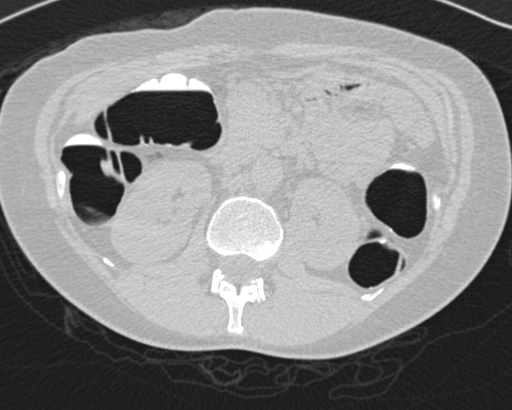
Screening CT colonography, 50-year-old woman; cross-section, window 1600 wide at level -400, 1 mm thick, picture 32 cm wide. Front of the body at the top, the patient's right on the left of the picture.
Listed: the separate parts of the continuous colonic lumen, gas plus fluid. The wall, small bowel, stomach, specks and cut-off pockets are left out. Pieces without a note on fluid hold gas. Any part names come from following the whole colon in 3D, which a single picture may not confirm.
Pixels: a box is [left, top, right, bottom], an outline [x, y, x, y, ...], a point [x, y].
Patient prone (face down): fluid settles along the anterior wall.
Height: about 10 cm above the iliac crests. The open lumen of the colon shows in 6 places.
1. Right colic (hepatic) flexure running into the ascending colon, on the patient's right: outline [77, 135, 88, 135, 99, 141, 98, 147, 105, 151, 105, 158, 99, 160, 103, 175, 123, 187, 112, 215, 84, 206, 87, 212, 96, 217, 83, 219, 74, 208, 70, 191, 73, 172, 61, 158, 65, 144]; 2.4 cm wide; fluid fills about 10%, tagged (640 HU), up to 8 mm deep, fluid at [65, 135, 99, 147].
2. Transverse colon, on the patient's right: [95, 114, 106, 137]; 0.6 cm wide.
3. Transverse colon, on the patient's right: [107, 73, 220, 149]; 4.2 cm wide; fluid fills about 15%, tagged (550 HU), up to 13 mm deep, fluid at [133, 73, 210, 93].
4. Right colic (hepatic) flexure, on the patient's right: [121, 152, 140, 181]; 1.1 cm wide.
5. Descending colon, on the patient's left: [349, 243, 397, 286]; 2.5 cm wide.
6. Transverse colon, on the patient's left: [366, 163, 425, 237]; 3.5 cm wide; fluid fills about 5%, tagged (490 HU), up to 7 mm deep, fluid at [391, 163, 416, 173].
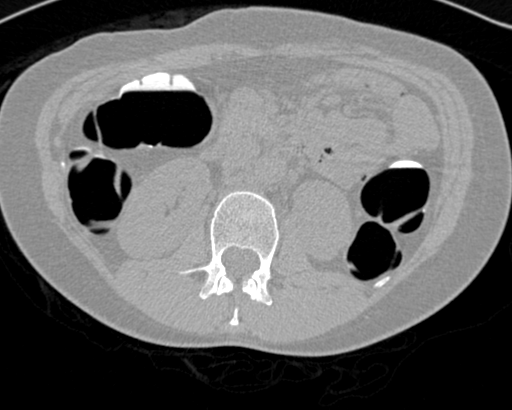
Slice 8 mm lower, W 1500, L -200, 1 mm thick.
Colon lumen: 6 pieces.
1. Ascending colon near the right colic (hepatic) flexure, on the patient's right: [69, 159, 130, 223]; 2.7 cm wide.
2. Transverse colon, on the patient's right: [84, 113, 96, 140]; 0.7 cm wide.
3. Transverse colon, on the patient's right: [97, 72, 211, 148]; 4.3 cm wide; about 15% fluid, contrast-tagged, about 580 HU, up to 15 mm deep, fluid at [120, 72, 194, 95].
4. Descending colon, on the patient's left: [348, 222, 400, 279]; 2.7 cm wide.
5. Transverse colon, on the patient's left: [361, 161, 428, 221]; 3.0 cm wide; 10% of it is fluid, contrast-tagged, about 1330 HU, up to 6 mm deep, fluid at [390, 161, 421, 169].
6. Transverse colon, on the patient's left: [400, 213, 422, 232]; 0.7 cm wide.
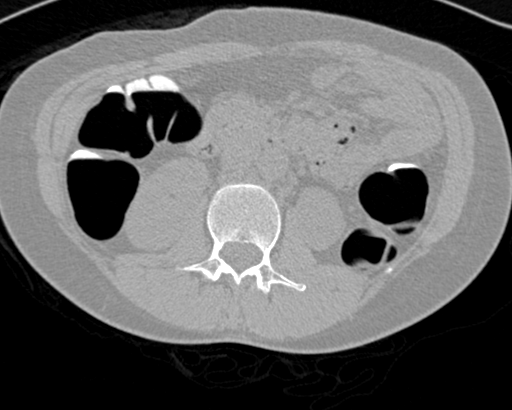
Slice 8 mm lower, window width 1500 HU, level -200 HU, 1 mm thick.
The open lumen of the colon shows in 4 places.
1. Ascending colon near the right colic (hepatic) flexure, on the patient's right: [67, 150, 138, 239]; 3.8 cm wide; 5% of it is fluid, tagged bright, near 710 HU, up to 8 mm deep, fluid at [70, 150, 99, 161].
2. Transverse colon, on the patient's right: outline [155, 75, 170, 79, 182, 99, 196, 111, 200, 127, 193, 137, 174, 142, 169, 139, 178, 112, 175, 110, 163, 138, 158, 140, 153, 116, 147, 116, 145, 128, 152, 146, 143, 156, 133, 157, 128, 150, 81, 143, 79, 133, 87, 114, 101, 102, 109, 87, 123, 88]; 3.4 cm wide; 15% of it is fluid, contrast-tagged, about 550 HU, up to 13 mm deep, fluid at [106, 75, 178, 95].
3. Descending colon, on the patient's left: [342, 230, 385, 263]; 1.5 cm wide.
4. Transverse colon, on the patient's left: [359, 163, 427, 223]; 3.5 cm wide; fluid fills about 5%, contrast-tagged, about 820 HU, up to 8 mm deep, fluid at [382, 163, 416, 174].